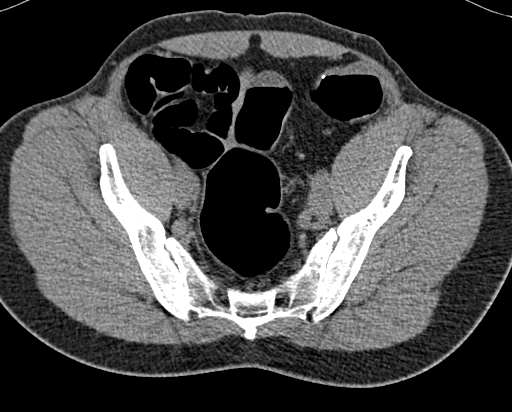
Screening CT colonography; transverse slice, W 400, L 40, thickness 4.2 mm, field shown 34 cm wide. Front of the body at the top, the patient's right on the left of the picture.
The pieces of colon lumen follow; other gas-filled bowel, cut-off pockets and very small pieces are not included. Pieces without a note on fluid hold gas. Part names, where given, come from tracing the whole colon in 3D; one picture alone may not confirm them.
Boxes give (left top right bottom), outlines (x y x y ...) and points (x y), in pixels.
The fluid lies against the anterior wall of the bowel, so the patient is prone (lying on the front).
Level: about 8 cm below the top of the iliac crests. The open lumen of the colon shows in 3 places.
Upper rectum or lowest sigmoid colon, near the midline, at (202 150 286 271): 4.2 cm wide. Sigmoid colon, near the midline, at (237 71 289 145): 2.8 cm wide, 20% of it is fluid, not tagged, about 30 HU, up to 13 mm deep, fluid at (250 71 289 89). Sigmoid colon, on the patient's left, at (318 56 380 118): 3.3 cm wide, about 25% fluid, untagged (50 HU), up to 16 mm deep, fluid at (322 56 378 79).
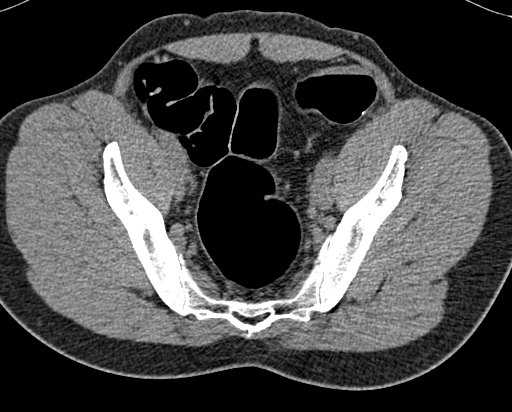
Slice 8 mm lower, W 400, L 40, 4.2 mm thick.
The open lumen of the colon shows in 3 places.
Upper rectum or lowest sigmoid colon, near the midline, at (199 158 297 284): 5.3 cm wide. Sigmoid colon, near the midline, at (232 85 275 156): 2.6 cm wide, almost all gas. Sigmoid colon, on the patient's left, at (298 60 373 121): 3.5 cm wide, 20% of it is fluid, not tagged, about 50 HU, fluid at (311 60 373 79).
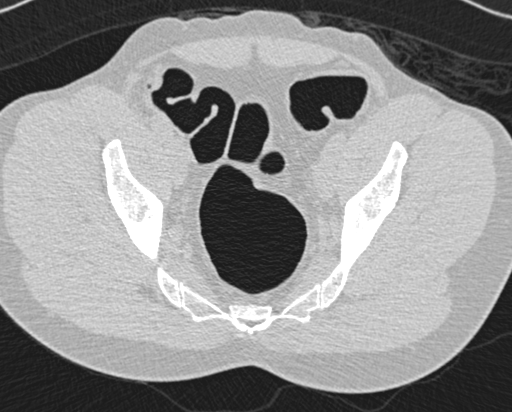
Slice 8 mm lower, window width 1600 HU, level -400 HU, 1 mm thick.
The open lumen of the colon shows in 4 places.
Upper rectum or lowest sigmoid colon, across the midline, at (200 166 306 292): 6.4 cm wide. Sigmoid colon, near the midline, at (228 104 268 161): 2.2 cm wide. Sigmoid colon, near the midline, at (261 152 283 173): 1.3 cm wide. Sigmoid colon, on the patient's left, at (290 67 366 129): 2.9 cm wide, about 10% fluid, not tagged, about 30 HU, up to 8 mm deep, fluid at (320 67 365 78).